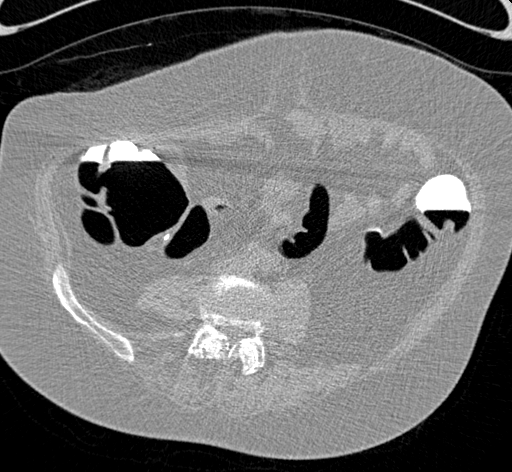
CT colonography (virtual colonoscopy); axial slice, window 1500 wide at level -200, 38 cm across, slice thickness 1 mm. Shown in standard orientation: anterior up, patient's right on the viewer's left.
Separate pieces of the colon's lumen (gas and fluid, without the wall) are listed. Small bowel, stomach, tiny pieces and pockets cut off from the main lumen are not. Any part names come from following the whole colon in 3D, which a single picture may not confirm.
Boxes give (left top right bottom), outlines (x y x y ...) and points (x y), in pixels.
The fluid lies against the anterior wall of the bowel, so the patient is prone (lying on the front).
Height: about 1 cm below the iliac crests. Colon lumen: 4 pieces.
Loop of colon, on the patient's right, at outline (118 140 151 151 178 182 187 200 175 223 139 245 127 244 122 239 115 218 109 213 113 209 107 203 108 188 101 185 94 193 79 178 81 159 94 146 101 146 101 162 97 163 95 176 110 169 110 145): 5.2 cm wide, fluid fills about 15%, tagged bright, near 1940 HU, up to 18 mm deep, fluid at (109 140 159 163) and (81 146 101 163). Loop of colon, on the patient's right, at (82 210 113 243): 1.8 cm wide, gas only. Loop of colon, on the patient's left, at outline (409 221 414 221 418 225 426 240 425 247 422 250 417 249 417 255 410 257 405 245 402 244 401 252 406 262 401 267 392 270 374 269 371 259 366 255 368 229 380 229 378 235 384 240 396 234): 2.2 cm wide, a little fluid, tagged bright, near 400 HU, up to 4 mm deep, fluid at (369 228 381 232). Loop of colon, on the patient's left, at (423 174 470 230): 3.2 cm wide, 75% of it is fluid, contrast-tagged, about 980 HU, up to 29 mm deep, fluid at (423 174 470 212).
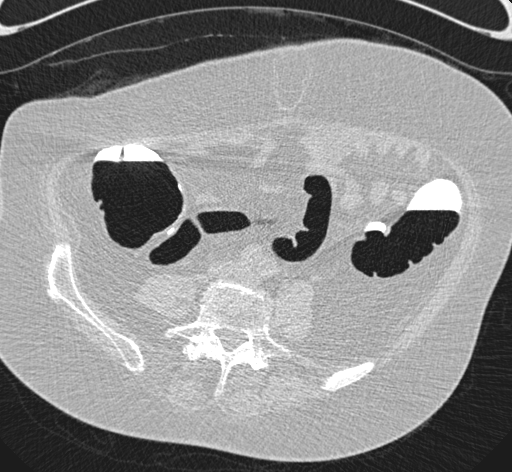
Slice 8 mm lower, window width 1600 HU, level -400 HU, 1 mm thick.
2 separate pieces of colon lumen.
Loop of colon, on the patient's right, at (92 144 182 247): 5.6 cm wide, 15% of it is fluid, tagged (1800 HU), up to 15 mm deep, fluid at (95 144 161 163). Loop of colon, on the patient's left, at outline (435 179 449 180 457 187 456 225 441 242 433 241 431 250 420 260 413 262 409 258 408 266 400 272 380 276 374 270 369 275 358 269 352 261 353 247 367 239 366 225 383 223 387 237 407 212 416 191): 3.8 cm wide, fluid fills about 30%, tagged bright, near 940 HU, up to 27 mm deep, fluid at (407 179 459 214) and (365 221 387 236).
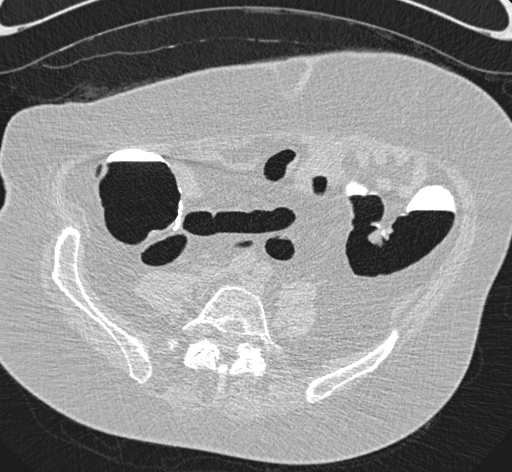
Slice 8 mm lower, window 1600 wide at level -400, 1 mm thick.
The open lumen of the colon shows in 2 places.
Loop of colon, on the patient's right, at (100 149 179 243): 5.6 cm wide, about 10% fluid, tagged (1480 HU), up to 11 mm deep, fluid at (107 149 164 163). Loop of colon, on the patient's left, at outline (351 182 374 192 382 205 380 218 368 224 375 228 366 236 379 248 383 239 390 238 397 218 408 215 411 199 424 187 441 186 449 191 454 206 450 227 427 253 402 268 375 275 355 273 346 252 355 218 353 201 346 193): 3.5 cm wide, about 20% fluid, contrast-tagged, about 920 HU, up to 22 mm deep, fluid at (346 182 375 197) and (407 186 454 214).